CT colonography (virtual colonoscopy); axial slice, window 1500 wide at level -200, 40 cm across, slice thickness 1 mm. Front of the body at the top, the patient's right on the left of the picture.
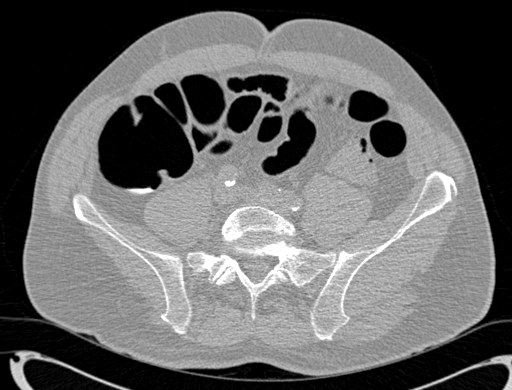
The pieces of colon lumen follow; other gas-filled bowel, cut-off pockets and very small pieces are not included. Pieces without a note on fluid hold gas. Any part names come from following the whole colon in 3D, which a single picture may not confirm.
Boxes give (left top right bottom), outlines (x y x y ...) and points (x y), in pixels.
Patient supine (face up): fluid settles along the posterior wall.
The slice lies about 5 cm below the iliac crests. The open lumen of the colon shows in 7 places.
| Part | Side | Place | Width | Content |
| --- | --- | --- | --- | --- |
| ascending colon near the cecum | on the patient's right | (99 96 192 193) | 4.7 cm | under 5% fluid, tagged bright, near 510 HU, up to 6 mm deep, fluid at (126 186 153 193) |
| cecum-ascending junction | on the patient's right | outline (168 83 173 84 179 92 185 112 185 122 181 122 163 101 155 94 155 90 160 86) | 1.5 cm | gas |
| cecum | on the patient's right | (181 75 223 123) | 2.7 cm | gas |
| cecum | on the patient's right | (213 142 230 152) | 0.7 cm | gas |
| sigmoid colon | on the patient's left | outline (299 111 314 127 315 132 312 142 297 163 274 174 267 172 263 167 264 161 268 157 275 157 278 154 278 148 291 139 288 134 290 118) | 2.0 cm | gas |
| sigmoid colon | on the patient's left | (349 91 387 121) | 2.3 cm | gas |
| junction of the sigmoid and descending colon | on the patient's left | (370 121 405 156) | 2.6 cm | gas |